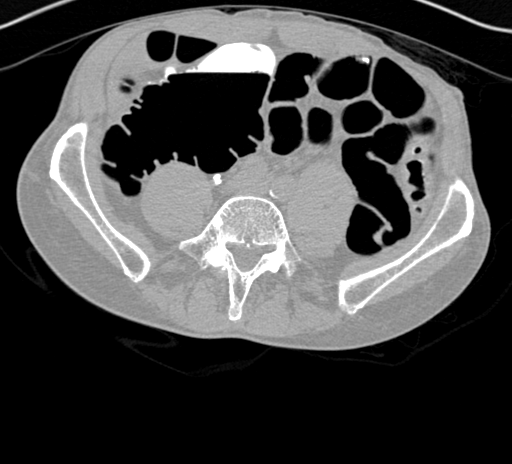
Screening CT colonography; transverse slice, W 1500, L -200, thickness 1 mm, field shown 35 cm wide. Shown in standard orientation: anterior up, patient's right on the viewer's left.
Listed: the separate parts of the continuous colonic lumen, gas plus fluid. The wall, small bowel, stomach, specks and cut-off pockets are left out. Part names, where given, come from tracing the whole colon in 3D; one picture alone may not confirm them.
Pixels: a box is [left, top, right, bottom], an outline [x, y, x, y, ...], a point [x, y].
Patient prone (face down): fluid settles along the front wall.
Level: about 2 cm below the top of the iliac crests. 2 separate pieces of colon lumen.
| Part | Side | Place | Width | Content |
| --- | --- | --- | --- | --- |
| cecum near the ascending colon | on the patient's right | outline [233, 43, 263, 45, 269, 52, 271, 73, 257, 109, 263, 136, 246, 136, 254, 151, 239, 156, 230, 146, 235, 160, 217, 183, 195, 154, 191, 164, 178, 160, 174, 150, 166, 162, 154, 158, 149, 173, 145, 168, 140, 177, 130, 173, 139, 191, 124, 193, 102, 168, 117, 166, 104, 157, 106, 133, 117, 125, 131, 135, 123, 116, 131, 107, 142, 108, 134, 100, 144, 101, 145, 87, 170, 82, 169, 66, 175, 75, 185, 74] | 6.0 cm | about 15% fluid, tagged bright, near 760 HU, up to 23 mm deep, fluid at [186, 43, 271, 75], [167, 66, 175, 76] and [211, 172, 221, 183] |
| junction of the sigmoid and descending colon | on the patient's left | outline [412, 161, 417, 161, 420, 164, 422, 189, 419, 190, 422, 191, 424, 194, 417, 199, 414, 199, 412, 197, 412, 194, 418, 191, 419, 187, 410, 182, 411, 172, 407, 166, 407, 164] | 0.8 cm | no fluid |
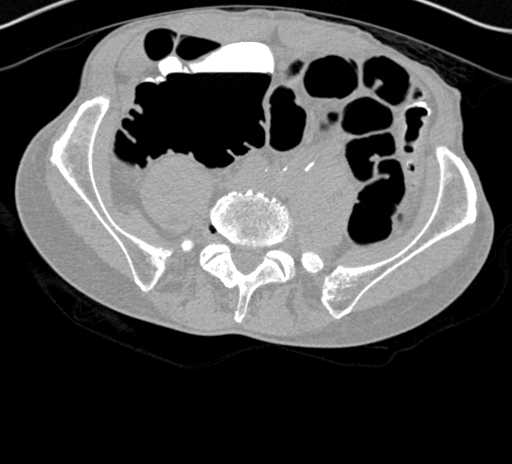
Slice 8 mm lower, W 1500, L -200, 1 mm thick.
Colon lumen: 2 pieces.
| Part | Side | Place | Width | Content |
| --- | --- | --- | --- | --- |
| cecum | on the patient's right | [115, 42, 272, 167] | 6.2 cm | about 20% fluid, contrast-tagged, about 760 HU, fluid at outline [241, 42, 255, 42, 266, 47, 272, 65, 270, 75, 258, 72, 192, 74, 174, 72, 166, 74, 163, 77, 164, 81, 159, 83, 142, 80, 160, 76, 162, 61, 168, 57, 177, 58, 183, 68, 189, 68, 222, 47] |
| junction of the sigmoid and descending colon | on the patient's left | outline [411, 108, 422, 108, 426, 111, 426, 113, 419, 117, 421, 124, 417, 130, 416, 137, 414, 139, 407, 141, 406, 133, 408, 129, 408, 124, 406, 112] | 1.0 cm | gas-filled; some tagged residue lies along the wall |
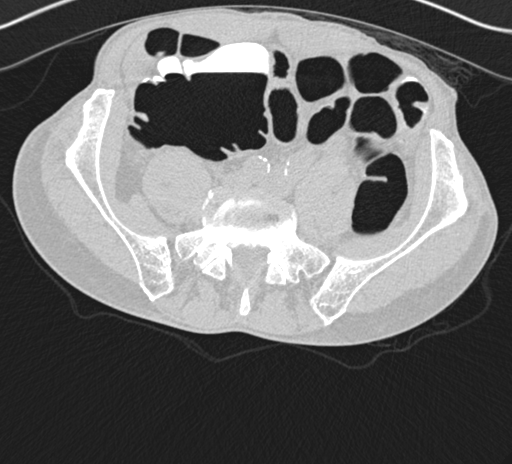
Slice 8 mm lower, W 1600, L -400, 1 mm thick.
The open lumen of the colon shows in 2 places.
| Part | Side | Place | Width | Content |
| --- | --- | --- | --- | --- |
| cecum | on the patient's right | [129, 43, 267, 160] | 6.0 cm | fluid fills about 20%, contrast-tagged, about 770 HU, fluid at [141, 43, 266, 83] |
| sigmoid colon near the descending colon | on the patient's left | outline [407, 77, 417, 79, 417, 82, 427, 96, 426, 100, 414, 100, 411, 102, 411, 106, 421, 112, 419, 119, 412, 126, 407, 123, 397, 98, 397, 91, 399, 87, 404, 84, 403, 79] | 1.4 cm | 10% of it is fluid, tagged bright, near 480 HU, up to 5 mm deep, fluid at [403, 77, 417, 83] |